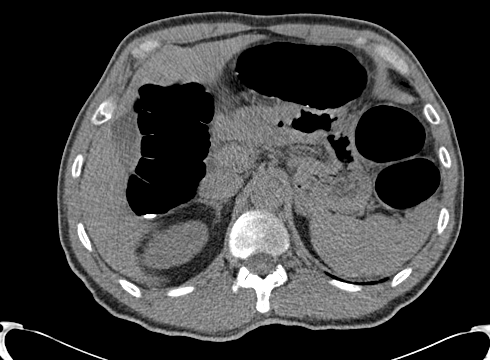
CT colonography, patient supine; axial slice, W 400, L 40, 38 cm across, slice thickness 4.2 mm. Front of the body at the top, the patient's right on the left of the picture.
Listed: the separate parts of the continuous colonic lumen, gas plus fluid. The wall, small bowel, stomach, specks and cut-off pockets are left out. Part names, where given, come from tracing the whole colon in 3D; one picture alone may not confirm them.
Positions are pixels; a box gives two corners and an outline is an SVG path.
Level: about 13 cm above the top of the iliac crests. 4 separate pieces of colon lumen.
| Part | Side | Place | Width | Content |
| --- | --- | --- | --- | --- |
| transverse colon running into the right colic (hepatic) flexure | on the patient's right | x1=128 y1=84 x2=212 y2=218 | 4.2 cm | under 5% fluid, tagged bright, near 300 HU, up to 5 mm deep, fluid at x1=139 y1=212 x2=160 y2=218 |
| transverse colon | on the patient's left | x1=239 y1=44 x2=364 y2=107 | 4.7 cm | gas-filled, no fluid |
| transverse colon near the left colic (splenic) flexure | on the patient's left | x1=356 y1=107 x2=423 y2=160 | 4.0 cm | no fluid |
| descending colon near the left colic (splenic) flexure | on the patient's left | x1=376 y1=159 x2=438 y2=206 | 3.3 cm | filled with gas |